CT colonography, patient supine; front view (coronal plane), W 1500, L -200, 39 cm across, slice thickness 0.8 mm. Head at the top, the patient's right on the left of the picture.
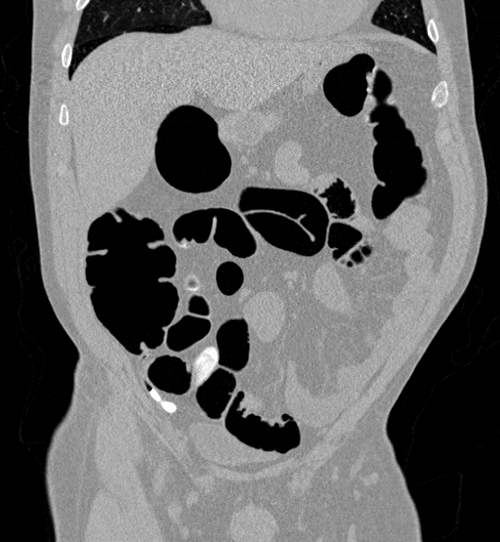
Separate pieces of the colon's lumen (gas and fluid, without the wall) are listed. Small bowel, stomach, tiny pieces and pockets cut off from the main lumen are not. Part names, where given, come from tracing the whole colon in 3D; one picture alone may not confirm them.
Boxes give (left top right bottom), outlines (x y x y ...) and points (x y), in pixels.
Colon lumen: 4 pieces.
1. Cecum, on the patient's right: (86 209 178 354); 5.4 cm wide; no fluid.
2. Right colic (hepatic) flexure, on the patient's right: (155 106 230 192); 5.2 cm wide; gas-filled, no fluid.
3. Left colic (splenic) flexure, on the patient's left: outline (358 54 368 55 374 65 371 71 365 73 366 94 362 107 357 113 349 116 341 113 328 99 324 91 324 80 331 70 346 64); 3.3 cm wide; gas-filled, no fluid.
4. Transverse colon near the left colic (splenic) flexure, on the patient's left: outline (379 71 390 83 389 93 382 101 396 110 404 127 410 131 414 146 420 152 420 166 425 171 425 179 417 192 405 196 382 218 375 215 372 207 377 185 386 185 375 172 373 158 378 143 374 128 379 122 371 121 371 114 380 104 373 93); 3.6 cm wide; gas-filled, no fluid.